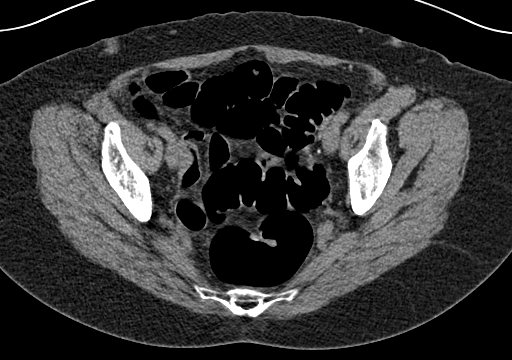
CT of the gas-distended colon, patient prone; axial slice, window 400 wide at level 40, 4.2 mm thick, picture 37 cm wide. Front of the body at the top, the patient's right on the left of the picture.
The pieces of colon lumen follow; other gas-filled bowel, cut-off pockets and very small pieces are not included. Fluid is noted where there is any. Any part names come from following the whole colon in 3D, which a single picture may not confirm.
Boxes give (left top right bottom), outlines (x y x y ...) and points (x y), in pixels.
Height: about 10 cm below the top of the iliac crests. The open lumen of the colon shows in 3 places.
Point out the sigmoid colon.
Across the midline, outline (245 161 259 168 261 183 266 181 267 173 280 170 286 184 289 178 298 187 303 185 299 171 314 173 315 169 320 169 327 192 319 203 302 209 291 201 286 190 283 207 263 211 257 207 256 197 247 204 239 191 236 206 216 207 211 213 204 195 210 179 229 165 236 168), 2.2 cm wide; on the patient's left, outline (319 84 336 86 341 99 335 107 332 105 328 107 328 113 321 110 318 113 321 118 318 122 312 116 307 118 307 123 313 129 305 128 302 134 306 139 310 136 311 139 303 145 294 147 286 142 283 133 284 129 293 130 293 127 286 123 285 119 289 117 297 120 300 115 296 111 288 110 287 102 295 94 300 93 304 86 309 85 317 90), 2.0 cm wide.
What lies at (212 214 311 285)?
Rectum near the sigmoid colon, 3.2 cm wide.